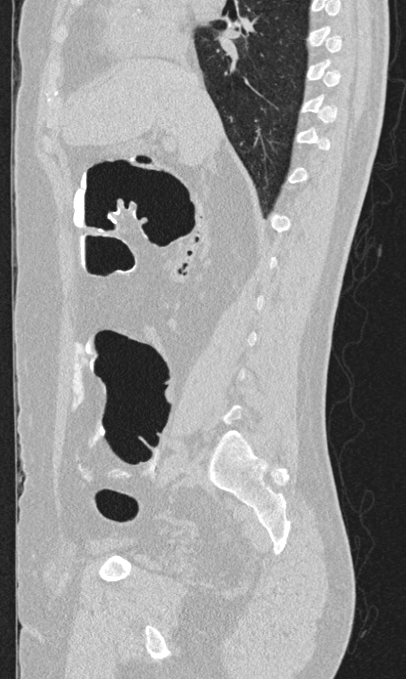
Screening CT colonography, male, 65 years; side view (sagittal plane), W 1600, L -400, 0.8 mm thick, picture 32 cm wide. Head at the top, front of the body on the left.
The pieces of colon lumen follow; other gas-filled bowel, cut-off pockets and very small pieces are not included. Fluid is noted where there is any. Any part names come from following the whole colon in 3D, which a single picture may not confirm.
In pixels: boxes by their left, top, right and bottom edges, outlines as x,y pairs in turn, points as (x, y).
Position: prone (face down), as the fluid layers on the anterior side.
The plane lies 4 cm right of the midline. The open lumen of the colon shows in 4 places.
1. Right colic (hepatic) flexure running into the ascending colon: outline (120,160,133,167,167,173,186,188,194,220,186,234,165,245,152,242,142,226,148,218,135,217,137,203,130,200,126,208,120,197,115,200,115,210,106,213,112,228,74,223,74,197,82,187,84,173,98,164); 3.8 cm wide; 10% of it is fluid, tagged bright, near 1000 HU, up to 11 mm deep, fluid at (l=73, t=174, r=86, b=226).
2. Transverse colon near the right colic (hepatic) flexure: (l=80, t=234, r=133, b=274); 2.8 cm wide; 10% of it is fluid, tagged (470 HU), up to 6 mm deep, fluid at (l=80, t=234, r=87, b=267).
3. Cecum: (l=84, t=331, r=169, b=463); 4.8 cm wide; fluid fills about 5%, tagged (210 HU), up to 11 mm deep, fluid at (l=84, t=338, r=97, b=371) and (l=97, t=426, r=105, b=435).
4. Sigmoid colon: (l=96, t=490, r=137, b=521); 2.1 cm wide.